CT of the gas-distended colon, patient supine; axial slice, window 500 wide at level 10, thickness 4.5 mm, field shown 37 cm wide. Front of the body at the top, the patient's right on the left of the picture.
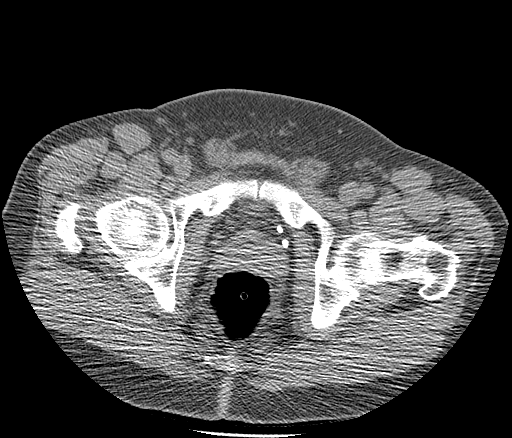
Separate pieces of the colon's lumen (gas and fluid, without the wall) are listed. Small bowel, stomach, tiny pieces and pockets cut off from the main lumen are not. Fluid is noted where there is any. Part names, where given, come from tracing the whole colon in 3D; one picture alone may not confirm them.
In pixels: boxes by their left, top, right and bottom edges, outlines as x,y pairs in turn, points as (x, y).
Height: about 16 cm below the top of the iliac crests. The open lumen of the colon shows in one place.
1. Rectum, near the midline: outline (240,273,260,278,268,288,265,292,266,301,262,312,247,324,253,326,243,328,249,331,239,332,244,335,236,336,229,332,234,329,229,328,230,326,226,324,228,320,220,315,217,302,213,298,216,297,213,296,217,294,219,280,230,275,227,274); 3.4 cm wide; gas, with bright residue at its wall.